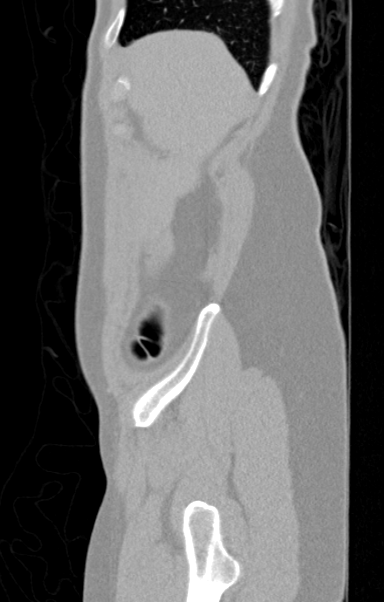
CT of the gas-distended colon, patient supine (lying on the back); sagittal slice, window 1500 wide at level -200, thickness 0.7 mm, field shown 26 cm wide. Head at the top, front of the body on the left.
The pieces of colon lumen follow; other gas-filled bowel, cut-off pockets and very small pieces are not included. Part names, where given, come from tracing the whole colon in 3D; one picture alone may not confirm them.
In pixels: boxes by their left, top, right and bottom edges, outlines as x,y pairs in turn, points as (x, y).
The plane lies 12 cm right of the midline. The open lumen of the colon shows in one place.
1. Ascending colon: outline (146,322,155,324,159,330,158,339,155,342,159,349,157,354,155,355,152,355,141,341,153,341,150,337,142,334,142,329); 1.0 cm wide; no fluid.